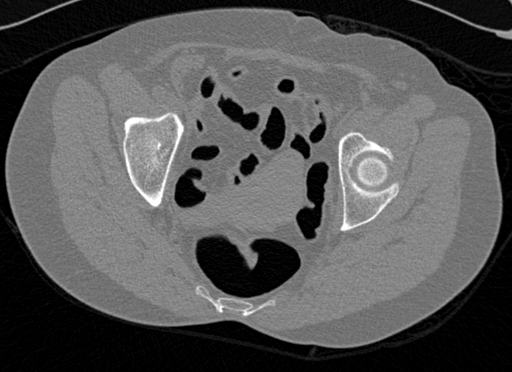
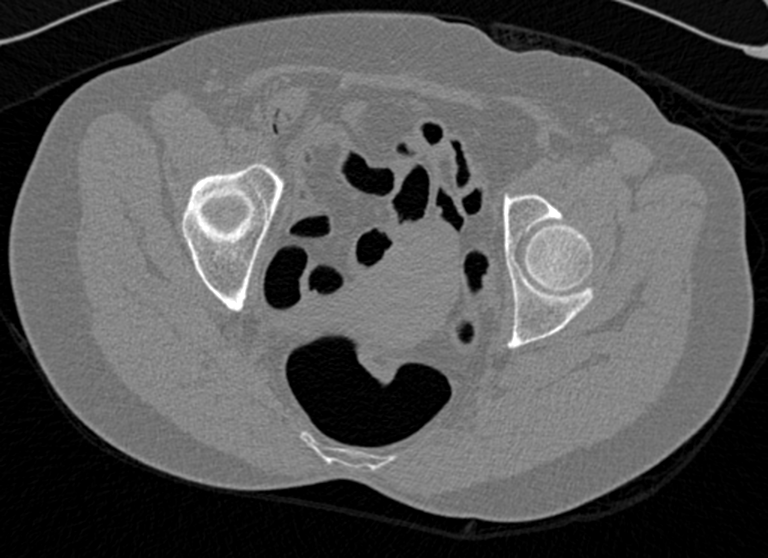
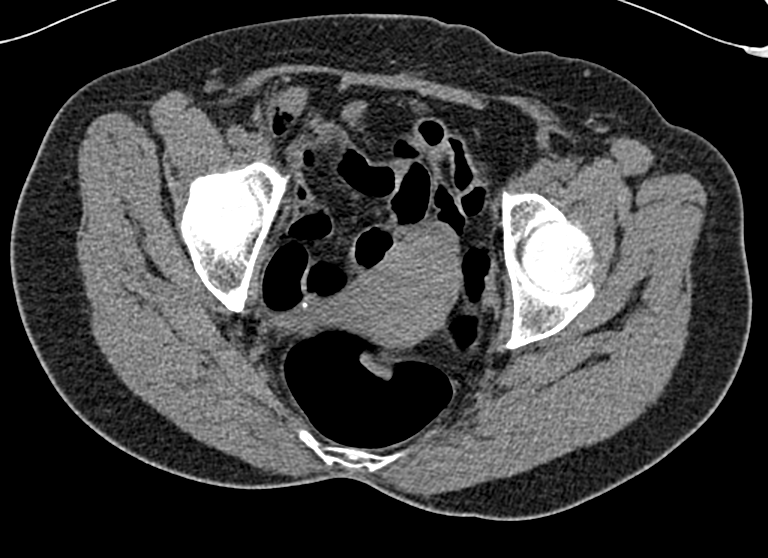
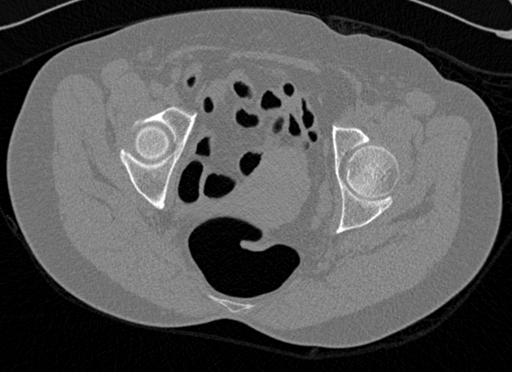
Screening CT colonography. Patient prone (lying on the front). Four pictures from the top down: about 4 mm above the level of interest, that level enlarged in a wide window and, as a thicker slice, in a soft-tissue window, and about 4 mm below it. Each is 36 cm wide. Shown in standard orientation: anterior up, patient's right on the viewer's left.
The slice lies about 12 cm below the iliac crests.
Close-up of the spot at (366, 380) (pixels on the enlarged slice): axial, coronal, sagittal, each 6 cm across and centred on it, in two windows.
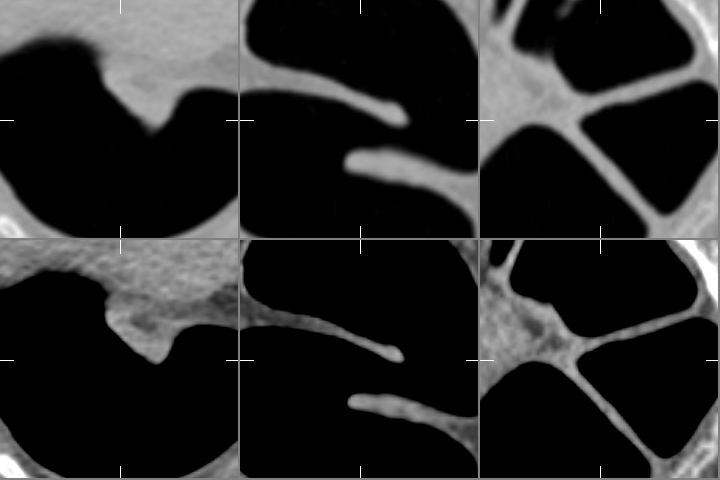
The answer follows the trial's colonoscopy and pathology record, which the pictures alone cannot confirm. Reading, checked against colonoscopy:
Probably not a polyp: none was recorded in this colon on CT or at same-day colonoscopy.